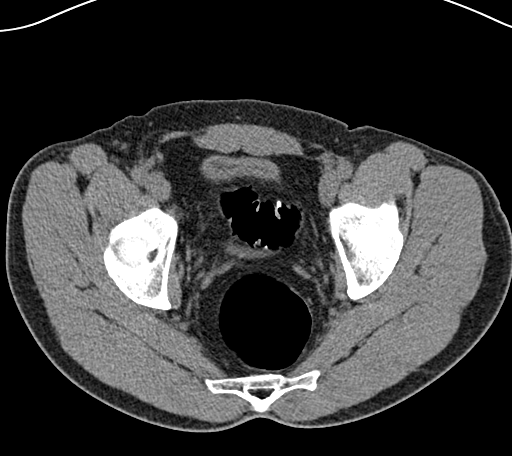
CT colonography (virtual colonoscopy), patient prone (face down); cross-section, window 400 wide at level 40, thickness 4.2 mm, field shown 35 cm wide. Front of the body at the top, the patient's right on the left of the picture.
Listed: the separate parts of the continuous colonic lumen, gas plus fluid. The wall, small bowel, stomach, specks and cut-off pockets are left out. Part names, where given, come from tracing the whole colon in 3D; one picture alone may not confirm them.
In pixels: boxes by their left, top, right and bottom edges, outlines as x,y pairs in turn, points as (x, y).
Height: about 12 cm below the top of the iliac crests. Colon lumen: 2 pieces.
| Part | Side | Place | Width | Content |
| --- | --- | --- | --- | --- |
| rectum near the sigmoid colon | near the midline | (l=222, t=279, r=309, b=367) | 4.9 cm | gas only |
| sigmoid colon | near the midline | outline (243,191,254,195,249,204,251,206,255,204,253,211,256,214,260,211,261,205,267,202,272,206,272,214,277,221,282,219,279,210,284,210,284,207,295,214,297,224,286,239,276,245,263,243,262,238,258,236,250,242,235,231,233,216,228,215,224,200) | 1.8 cm | filled with gas |